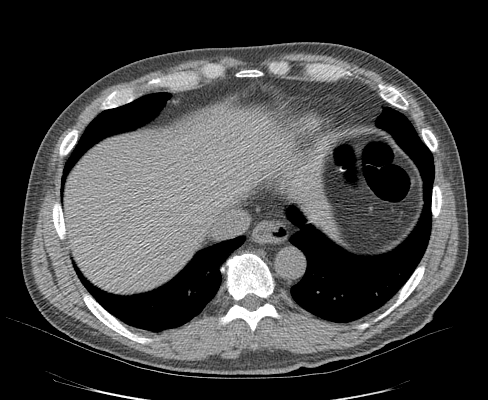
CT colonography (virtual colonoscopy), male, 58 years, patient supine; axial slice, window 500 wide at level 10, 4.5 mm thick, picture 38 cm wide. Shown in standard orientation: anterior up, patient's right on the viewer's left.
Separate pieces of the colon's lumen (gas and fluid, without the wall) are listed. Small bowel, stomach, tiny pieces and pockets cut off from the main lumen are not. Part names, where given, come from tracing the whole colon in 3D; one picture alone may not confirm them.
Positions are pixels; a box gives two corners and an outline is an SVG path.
Height: about 23 cm above the iliac crests. The open lumen of the colon shows in 3 places.
1. Left colic (splenic) flexure running into the transverse colon, on the patient's left: x1=338 y1=149 x2=350 y2=163; 0.7 cm wide; gas only.
2. Left colic (splenic) flexure running into the transverse colon, on the patient's left: x1=364 y1=144 x2=392 y2=165; 1.6 cm wide; gas only.
3. Left colic (splenic) flexure, on the patient's left: x1=364 y1=166 x2=408 y2=200; 2.6 cm wide; filled with gas.